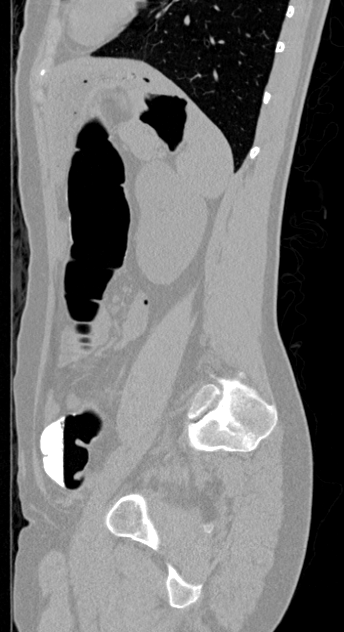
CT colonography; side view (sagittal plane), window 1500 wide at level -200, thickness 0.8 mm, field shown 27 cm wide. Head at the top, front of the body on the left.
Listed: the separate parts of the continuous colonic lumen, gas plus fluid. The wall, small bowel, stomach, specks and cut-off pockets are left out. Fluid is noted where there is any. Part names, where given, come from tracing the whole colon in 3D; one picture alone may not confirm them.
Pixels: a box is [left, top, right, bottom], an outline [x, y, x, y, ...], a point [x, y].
The fluid lies against the anterior wall of the bowel, so the patient is prone.
The plane lies 5 cm left of the midline. 2 separate pieces of colon lumen.
| Part | Place | Width | Content |
| --- | --- | --- | --- |
| sigmoid colon | outline [84, 413, 94, 415, 99, 421, 99, 428, 88, 443, 78, 437, 74, 439, 77, 447, 86, 450, 87, 460, 72, 475, 74, 480, 81, 480, 79, 485, 75, 488, 61, 486, 44, 468, 45, 455, 41, 450, 41, 435, 47, 426, 60, 418] | 2.8 cm | about 45% fluid, tagged (950 HU), up to 20 mm deep, fluid at [41, 417, 65, 486] |
| transverse colon | [65, 122, 129, 321] | 4.5 cm | gas |